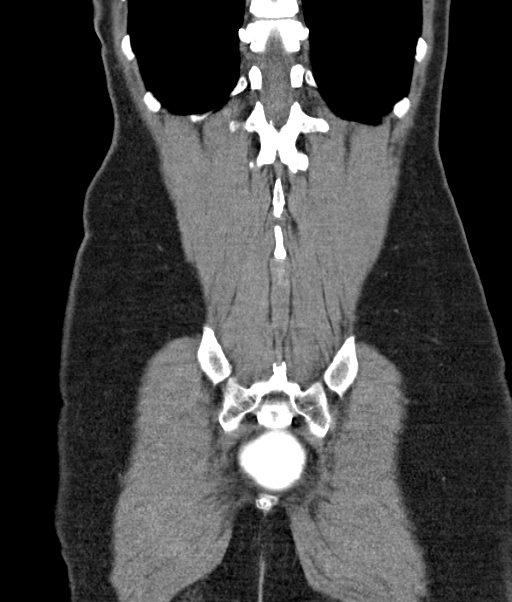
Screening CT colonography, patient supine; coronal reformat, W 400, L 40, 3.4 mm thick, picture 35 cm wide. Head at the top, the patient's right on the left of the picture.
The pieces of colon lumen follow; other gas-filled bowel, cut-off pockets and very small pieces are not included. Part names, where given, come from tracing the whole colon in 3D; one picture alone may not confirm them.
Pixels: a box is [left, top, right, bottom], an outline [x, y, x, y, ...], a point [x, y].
One piece of colon lumen.
1. Rectum, near the midline: [239, 430, 305, 487]; 3.8 cm wide; filled with fluid, tagged (410 HU).